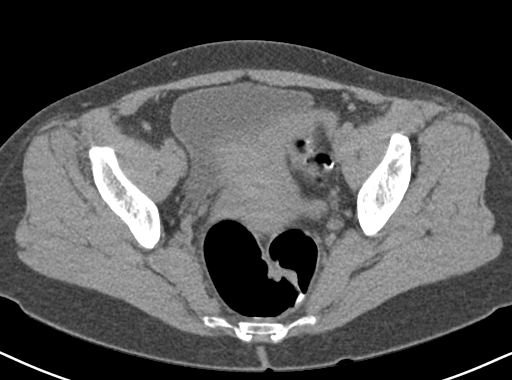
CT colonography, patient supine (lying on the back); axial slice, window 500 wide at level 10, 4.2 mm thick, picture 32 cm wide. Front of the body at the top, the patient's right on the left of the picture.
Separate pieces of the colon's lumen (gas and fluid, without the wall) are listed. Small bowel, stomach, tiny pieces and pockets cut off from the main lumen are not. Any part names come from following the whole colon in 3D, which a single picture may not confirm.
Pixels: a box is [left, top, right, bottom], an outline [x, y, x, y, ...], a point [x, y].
The slice lies about 9 cm below the iliac crests. Colon lumen: 2 pieces.
Rectum near the sigmoid colon, near the midline, at outline [224, 223, 236, 224, 251, 236, 265, 265, 266, 279, 273, 284, 284, 279, 294, 293, 291, 304, 275, 314, 265, 315, 243, 313, 227, 302, 212, 277, 205, 251, 210, 231]: 3.3 cm wide, gas-filled, no fluid. Sigmoid colon near the rectum, near the midline, at outline [295, 231, 300, 233, 305, 239, 310, 239, 315, 247, 313, 268, 304, 290, 302, 290, 299, 283, 297, 270, 281, 264, 280, 258, 271, 254, 271, 245, 276, 238, 284, 233]: 2.0 cm wide, no fluid.
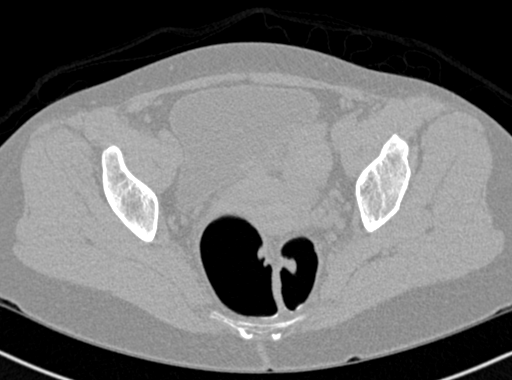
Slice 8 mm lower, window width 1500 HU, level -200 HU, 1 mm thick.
Colon lumen: 2 pieces.
Rectum near the sigmoid colon, near the midline, at [200, 217, 276, 315]: 3.5 cm wide, gas only. Upper rectum or lowest sigmoid colon at [281, 238, 317, 309]: 1.7 cm wide, gas-filled, no fluid.
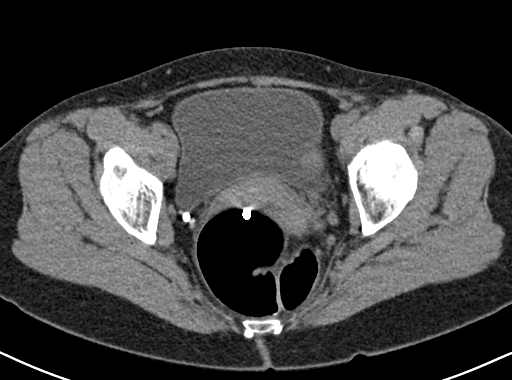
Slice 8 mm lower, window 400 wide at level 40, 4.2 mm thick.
2 separate pieces of colon lumen.
Rectum near the sigmoid colon, near the midline, at [198, 211, 278, 314]: 3.8 cm wide, gas-filled; some tagged residue lies along the wall. Upper rectum or lowest sigmoid colon, near the midline, at outline [307, 253, 314, 261, 316, 268, 315, 274, 305, 294, 294, 305, 286, 307, 282, 296, 282, 275, 285, 269]: 1.9 cm wide, gas only.